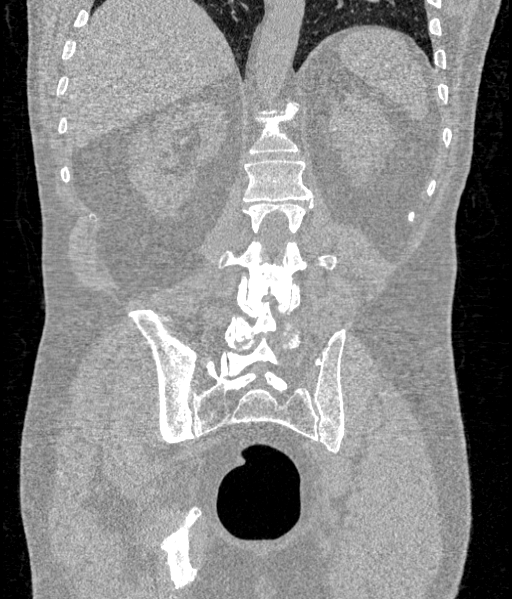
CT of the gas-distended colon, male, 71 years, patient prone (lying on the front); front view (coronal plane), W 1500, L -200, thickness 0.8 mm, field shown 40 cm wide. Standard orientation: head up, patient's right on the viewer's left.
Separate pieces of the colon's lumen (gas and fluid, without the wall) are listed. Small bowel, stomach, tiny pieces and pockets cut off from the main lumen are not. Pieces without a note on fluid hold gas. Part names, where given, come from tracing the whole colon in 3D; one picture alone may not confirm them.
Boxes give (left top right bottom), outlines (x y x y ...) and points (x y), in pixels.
One piece of colon lumen.
1. Rectum near the sigmoid colon, across the midline: (217 445 299 539); 6.1 cm wide.